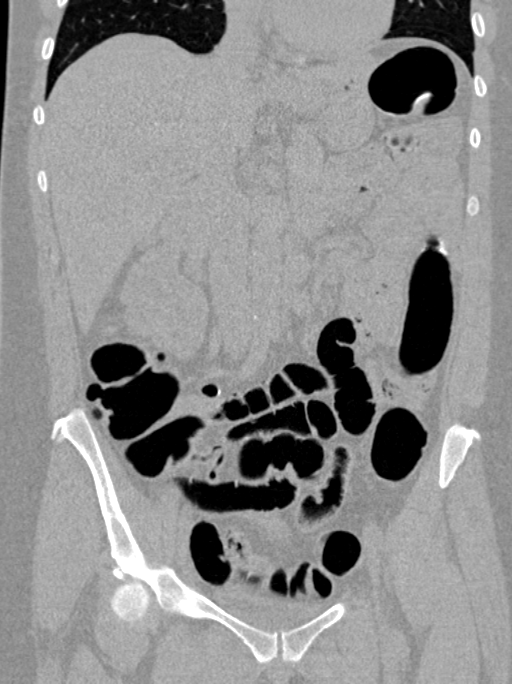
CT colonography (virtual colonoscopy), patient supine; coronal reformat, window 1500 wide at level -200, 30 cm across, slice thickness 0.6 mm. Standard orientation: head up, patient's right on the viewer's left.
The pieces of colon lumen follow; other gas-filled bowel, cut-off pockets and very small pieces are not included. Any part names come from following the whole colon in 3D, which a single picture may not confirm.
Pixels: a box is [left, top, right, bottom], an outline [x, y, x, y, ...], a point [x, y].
The open lumen of the colon shows in 8 places.
1. Cecum near the ascending colon, on the patient's right: outline [148, 369, 152, 373, 168, 374, 173, 378, 177, 386, 176, 394, 169, 409, 142, 432, 117, 439, 109, 428, 110, 416, 114, 411, 104, 406, 100, 396, 89, 399, 89, 386, 95, 384, 102, 390, 121, 388]; 2.7 cm wide; no fluid.
2. Cecum-ascending junction, on the patient's right: [92, 344, 145, 381]; 2.1 cm wide; gas only.
3. Cecum, on the patient's right: outline [187, 416, 196, 418, 201, 426, 186, 438, 187, 450, 184, 454, 177, 459, 169, 454, 162, 469, 154, 475, 142, 474, 136, 469, 126, 454, 129, 446, 169, 423]; 2.0 cm wide; no fluid.
4. Sigmoid colon, near the midline: [240, 436, 322, 477]; 1.8 cm wide; gas only.
5. Sigmoid colon, on the patient's left: [323, 531, 359, 574]; 2.0 cm wide; filled with gas.
6. Left colic (splenic) flexure, on the patient's left: [369, 48, 455, 112]; 2.8 cm wide; gas, with bright residue at its wall.
7. Sigmoid-descending junction, on the patient's left: [372, 408, 425, 480]; 2.8 cm wide; gas-filled, no fluid.
8. Descending colon, on the patient's left: [400, 247, 452, 372]; 2.6 cm wide; no fluid.